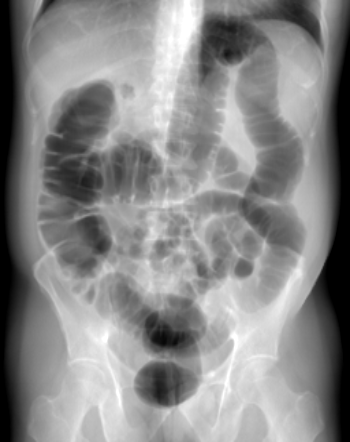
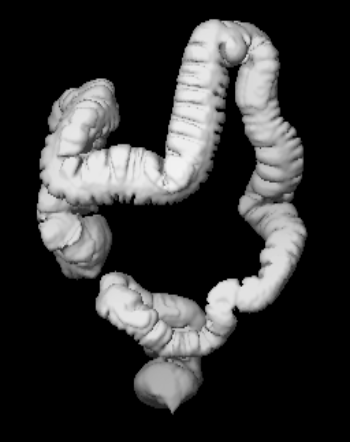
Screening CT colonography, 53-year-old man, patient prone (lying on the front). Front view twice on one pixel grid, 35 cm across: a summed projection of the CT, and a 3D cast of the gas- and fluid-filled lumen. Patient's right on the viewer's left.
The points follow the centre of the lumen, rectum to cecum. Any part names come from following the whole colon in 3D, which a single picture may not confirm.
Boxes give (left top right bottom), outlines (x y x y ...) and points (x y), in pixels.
Rectum: (164 404) -> (177 369) -> (166 340) -> (166 331).
Upper rectum or lowest sigmoid colon: (166 331) -> (186 328) -> (170 308).
Sigmoid colon: (170 308) -> (135 303) -> (112 291) -> (128 317) -> (157 339) -> (193 345) -> (222 327) -> (230 296).
Sigmoid-descending junction: (230 296) -> (267 290) -> (283 255) -> (288 242).
Descending colon: (288 242) -> (273 223) -> (257 196) -> (277 172) -> (276 140) -> (260 106) -> (263 68) -> (262 58).
Splenic flexure: (262 58) -> (232 42) -> (206 47).
Transverse colon: (206 47) -> (201 86) -> (197 126) -> (190 164) -> (163 186) -> (125 178) -> (87 183) -> (59 159) -> (77 126) -> (85 119).
Hepatic flexure: (85 119) -> (90 99) -> (80 114).
Ascending colon: (80 114) -> (76 153) -> (74 183).
Cecum-ascending junction: (74 183) -> (59 214).
Cecum: (59 214) -> (80 241).
Length along the centre, lowest rectum to cecum: 144 cm. It holds 1,890 mL of gas and 110 mL of fluid. Most fluid lies in the cecum (40 mL). Widest in the cecum, 4.5 cm. Above the top of the iliac crests, the splenic flexure rises 20 cm and the hepatic flexure 14 cm.